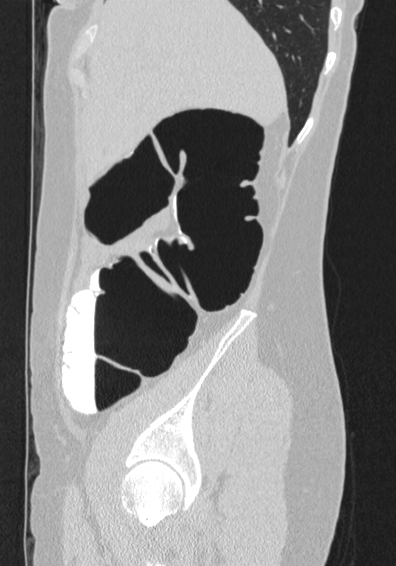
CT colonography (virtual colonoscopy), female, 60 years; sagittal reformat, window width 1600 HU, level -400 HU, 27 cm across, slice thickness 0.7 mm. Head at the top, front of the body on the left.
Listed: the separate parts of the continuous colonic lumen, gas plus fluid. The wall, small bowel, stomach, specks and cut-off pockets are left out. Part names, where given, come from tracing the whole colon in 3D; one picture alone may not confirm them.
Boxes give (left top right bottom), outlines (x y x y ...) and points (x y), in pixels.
The fluid lies against the anterior wall of the bowel, so the patient is prone (face down).
The plane lies 8 cm right of the midline. Colon lumen: 4 pieces.
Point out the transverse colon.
Outline (147 136 159 162 173 179 167 203 122 238 105 243 85 223 90 187 115 165 129 159), 4.1 cm wide, filled with gas.
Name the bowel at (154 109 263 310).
Right colic (hepatic) flexure running into the ascending colon, 4.9 cm wide, under 5% fluid, contrast-tagged, about 530 HU, up to 3 mm deep, fluid at (173 196 177 208).
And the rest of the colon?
Stretch from the ascending colon to the cecum, outline (126 256 161 291 186 301 196 314 194 328 185 347 166 369 155 375 144 375 138 368 96 353 96 360 137 375 139 383 100 410 78 411 69 404 62 385 68 306 74 293 89 289 96 269 112 269 109 263 115 265), 5.9 cm wide, 30% of it is fluid, tagged bright, near 860 HU, up to 28 mm deep, fluid at (61 269 102 412).
Ascending colon, (141 252 168 280), 0.5 cm wide, filled with gas.